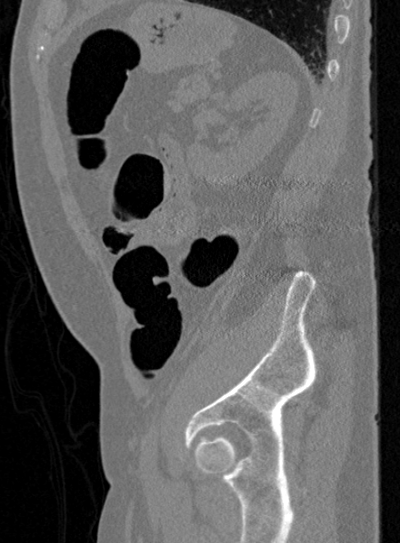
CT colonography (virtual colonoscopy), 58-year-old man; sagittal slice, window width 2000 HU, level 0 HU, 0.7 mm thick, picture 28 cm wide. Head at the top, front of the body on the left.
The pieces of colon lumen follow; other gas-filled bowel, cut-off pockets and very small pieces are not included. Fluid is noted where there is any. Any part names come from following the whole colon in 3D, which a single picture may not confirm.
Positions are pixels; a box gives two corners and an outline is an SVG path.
The fluid lies against the posterior wall of the bowel, so the patient is supine.
The plane lies 6 cm left of the midline. Colon lumen: 5 pieces.
1. Transverse colon near the left colic (splenic) flexure: x1=68 y1=29 x2=139 y2=134; 3.8 cm wide.
2. Transverse colon: x1=79 y1=138 x2=104 y2=168; 1.7 cm wide.
3. Sigmoid-descending junction: outline M145 246L153 248L165 260L167 274L153 275L151 281L154 286L168 284L170 292L166 297L174 298L181 319L175 346L160 367L151 369L139 368L132 358V333L145 325L138 322L136 310L125 302L113 278L118 260L127 252Z; 2.8 cm wide.
4. Transverse colon: x1=115 y1=155 x2=173 y2=218; 3.6 cm wide; fluid fills about 10%, near 110 HU, up to 9 mm deep, fluid at x1=162 y1=172 x2=173 y2=200.
5. Descending colon: x1=183 y1=236 x2=237 y2=286; 2.6 cm wide.